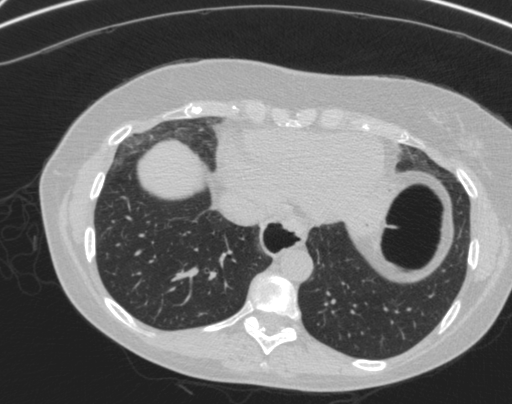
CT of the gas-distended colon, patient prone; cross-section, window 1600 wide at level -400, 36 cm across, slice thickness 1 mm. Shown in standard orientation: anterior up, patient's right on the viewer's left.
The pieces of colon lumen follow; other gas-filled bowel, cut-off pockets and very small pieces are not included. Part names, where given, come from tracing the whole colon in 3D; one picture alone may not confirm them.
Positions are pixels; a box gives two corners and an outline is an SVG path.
Level: about 23 cm above the top of the iliac crests. One piece of colon lumen.
1. Colon, on the patient's left: x1=382 y1=186 x2=441 y2=268; 3.3 cm wide; gas-filled, no fluid.
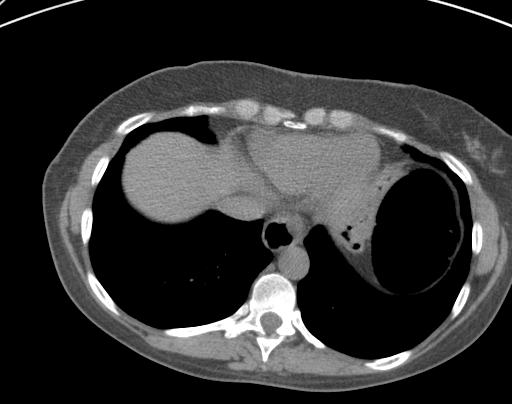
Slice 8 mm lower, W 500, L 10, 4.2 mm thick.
Colon lumen: one piece.
1. Colon, on the patient's left: x1=374 y1=172 x2=454 y2=290; 5.2 cm wide; gas-filled, no fluid.
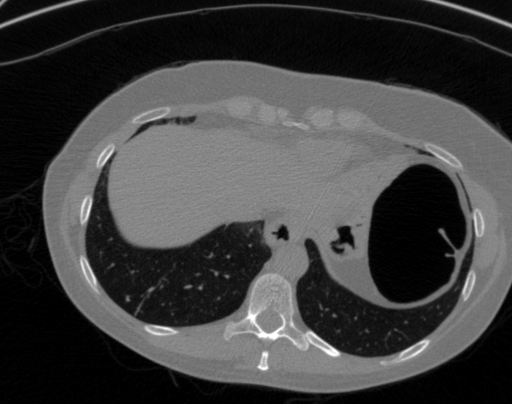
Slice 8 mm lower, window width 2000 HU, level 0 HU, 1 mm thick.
One piece of colon lumen.
1. Colon, on the patient's left: x1=369 y1=165 x2=465 y2=302; 5.3 cm wide; gas only.